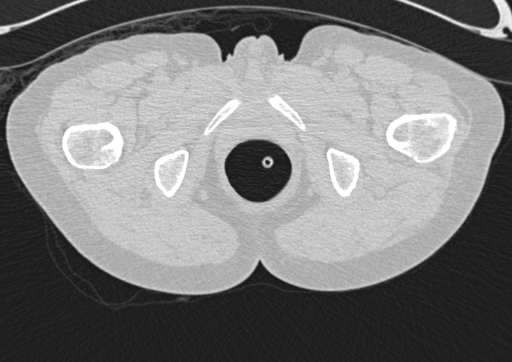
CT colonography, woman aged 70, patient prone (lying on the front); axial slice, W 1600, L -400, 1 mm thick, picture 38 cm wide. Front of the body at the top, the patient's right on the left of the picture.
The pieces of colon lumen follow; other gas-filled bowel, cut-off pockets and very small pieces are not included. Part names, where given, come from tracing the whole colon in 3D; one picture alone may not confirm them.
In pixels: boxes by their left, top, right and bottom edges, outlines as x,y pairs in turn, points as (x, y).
Height: about 16 cm below the top of the iliac crests. One piece of colon lumen.
Rectum, near the midline, at (l=225, t=140, r=290, b=201): 4.4 cm wide, gas only.